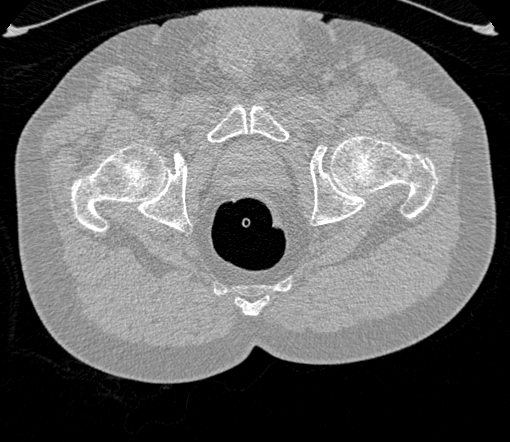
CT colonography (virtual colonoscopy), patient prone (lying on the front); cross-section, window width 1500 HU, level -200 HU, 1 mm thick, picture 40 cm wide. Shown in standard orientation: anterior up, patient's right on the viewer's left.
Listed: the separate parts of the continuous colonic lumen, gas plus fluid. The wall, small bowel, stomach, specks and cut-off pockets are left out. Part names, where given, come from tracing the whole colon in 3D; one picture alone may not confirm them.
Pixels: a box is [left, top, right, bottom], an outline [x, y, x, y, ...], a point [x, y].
Height: about 14 cm below the iliac crests. The open lumen of the colon shows in one place.
1. Rectum, near the midline: [212, 198, 284, 269]; 4.6 cm wide; no fluid.